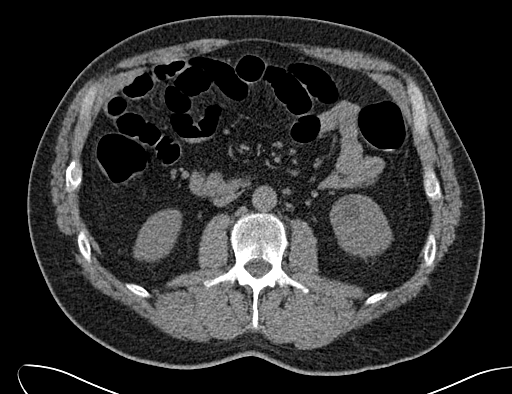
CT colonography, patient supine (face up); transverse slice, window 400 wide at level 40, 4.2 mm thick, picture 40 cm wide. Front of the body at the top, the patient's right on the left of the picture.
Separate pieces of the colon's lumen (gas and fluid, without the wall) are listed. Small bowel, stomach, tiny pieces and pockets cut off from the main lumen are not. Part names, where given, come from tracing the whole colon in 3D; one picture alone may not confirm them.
In pixels: boxes by their left, top, right and bottom edges, outlines as x,y pairs in turn, points as (x, y).
The slice lies about 7 cm above the iliac crests. 2 separate pieces of colon lumen.
1. Ascending colon, on the patient's right: (l=98, t=135, r=143, b=180); 2.6 cm wide; filled with gas.
2. Descending colon, on the patient's left: (l=360, t=102, r=403, b=147); 3.1 cm wide; gas only.
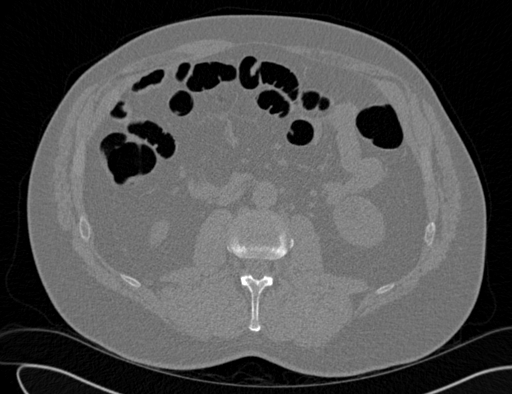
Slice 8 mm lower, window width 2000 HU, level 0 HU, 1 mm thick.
Colon lumen: 3 pieces.
1. Ascending colon, on the patient's right: outline (113,133,122,134,124,136,122,141,124,143,134,143,139,152,142,145,152,151,155,161,149,171,144,173,139,171,126,177,122,182,115,180,114,174,108,165,105,149,101,146,103,140); 2.6 cm wide; gas only.
2. Sigmoid colon, on the patient's left: outline (309,92,316,93,318,95,319,101,321,99,326,99,328,105,325,108,321,109,319,106,320,102,318,101,313,107,307,108,303,104,304,101,302,98,304,94); 1.1 cm wide; no fluid.
3. Descending colon, on the patient's left: (l=356, t=105, r=402, b=147); 2.6 cm wide; filled with gas.
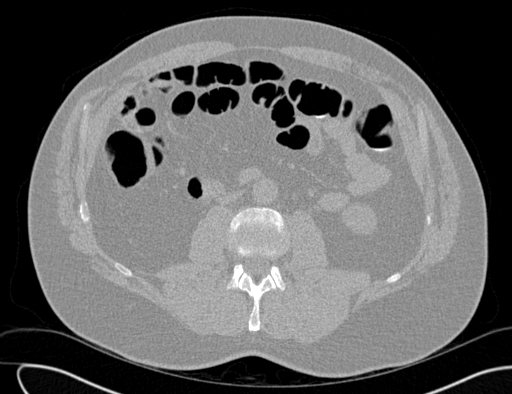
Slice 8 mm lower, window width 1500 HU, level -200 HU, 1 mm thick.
Colon lumen: 4 pieces.
1. Ascending colon, on the patient's right: (l=107, t=131, r=145, b=186); 2.5 cm wide; gas only.
2. Sigmoid colon, on the patient's left: (l=289, t=80, r=340, b=115); 2.1 cm wide; filled with gas.
3. Sigmoid colon, on the patient's left: (l=343, t=101, r=351, b=115); 0.6 cm wide; gas only.
4. Descending colon, on the patient's left: outline (380,105,387,107,391,119,374,136,378,137,385,135,388,137,390,144,386,146,374,147,368,144,361,132,370,110); 1.6 cm wide; gas, with bright residue at its wall.